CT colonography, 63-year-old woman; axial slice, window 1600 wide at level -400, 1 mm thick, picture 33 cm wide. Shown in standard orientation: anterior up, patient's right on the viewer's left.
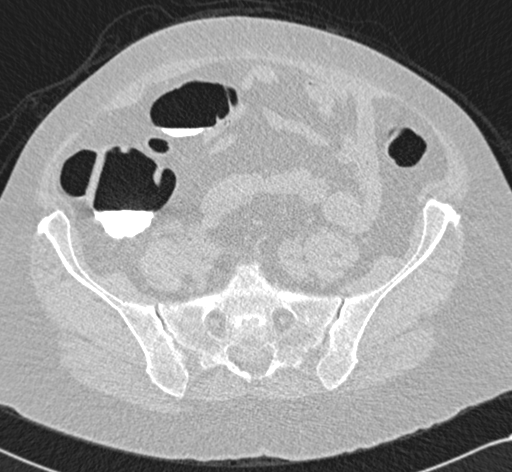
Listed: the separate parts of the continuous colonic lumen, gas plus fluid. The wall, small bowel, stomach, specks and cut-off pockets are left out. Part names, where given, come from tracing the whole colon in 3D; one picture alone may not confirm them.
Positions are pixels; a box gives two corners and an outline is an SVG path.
Patient supine: fluid settles along the back wall.
The slice lies about 5 cm below the top of the iliac crests. Colon lumen: 4 pieces.
1. Cecum-ascending junction, on the patient's right: x1=61 y1=150 x2=95 y2=195; 1.8 cm wide; gas only.
2. Cecum, on the patient's right: outline M116 147L123 154L135 149L150 159L155 164L151 177L157 187L164 170L174 176L173 188L165 202L159 208L150 209L148 225L132 236L110 235L98 219L94 206L107 153Z; 3.9 cm wide; about 25% fluid, contrast-tagged, about 1950 HU, up to 20 mm deep, fluid at x1=97 y1=207 x2=151 y2=237.
3. Transverse colon, on the patient's right: x1=151 y1=82 x2=228 y2=135; 3.1 cm wide; 10% of it is fluid, tagged (1100 HU), up to 7 mm deep, fluid at x1=159 y1=125 x2=206 y2=135.
4. Sigmoid-descending junction, on the patient's left: x1=389 y1=129 x2=425 y2=165; 1.9 cm wide; gas-filled, no fluid.